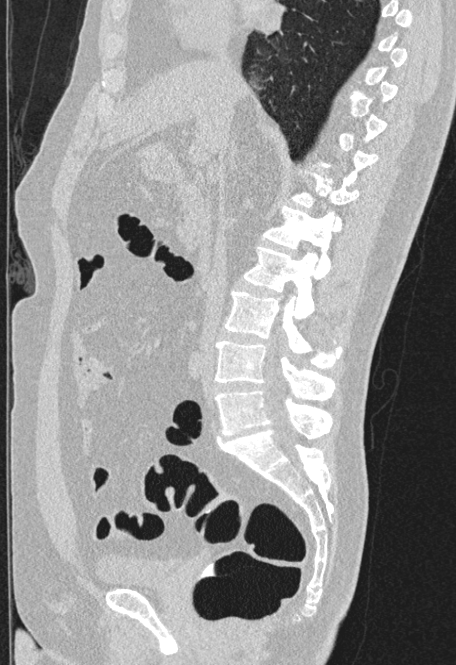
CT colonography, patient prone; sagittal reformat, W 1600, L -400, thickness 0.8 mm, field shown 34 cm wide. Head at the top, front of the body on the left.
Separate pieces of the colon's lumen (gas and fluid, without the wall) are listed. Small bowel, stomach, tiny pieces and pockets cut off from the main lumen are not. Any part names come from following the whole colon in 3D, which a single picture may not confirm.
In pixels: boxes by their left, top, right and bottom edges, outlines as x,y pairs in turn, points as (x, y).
The plane lies 2 cm right of the midline. The open lumen of the colon shows in 5 places.
| Part | Place | Width | Content |
| --- | --- | --- | --- |
| transverse colon | outline (96,255,102,257,102,265,100,267,96,267,92,271,91,277,86,284,81,288,81,271,78,262,82,259,87,262,91,262) | 1.0 cm | gas only |
| sigmoid colon | outline (164,455,174,455,181,461,194,465,217,493,195,515,188,515,186,511,188,501,195,492,194,483,186,487,177,508,176,489,170,484,163,492,169,506,168,510,160,510,155,501,147,498,146,476,151,467,158,475,162,474,164,467,160,460) | 2.0 cm | filled with gas |
| rectum | (l=194, t=552, r=300, b=619) | 4.5 cm | a little fluid, tagged bright, near 750 HU, up to 10 mm deep, fluid at (l=203, t=565, r=215, b=575) |
| sigmoid colon | (l=205, t=501, r=239, b=543) | 2.4 cm | gas only |
| upper rectum or lowest sigmoid colon | (l=245, t=504, r=304, b=561) | 3.3 cm | gas-filled, no fluid |